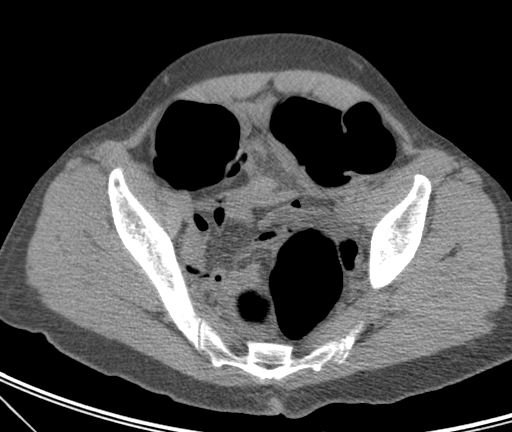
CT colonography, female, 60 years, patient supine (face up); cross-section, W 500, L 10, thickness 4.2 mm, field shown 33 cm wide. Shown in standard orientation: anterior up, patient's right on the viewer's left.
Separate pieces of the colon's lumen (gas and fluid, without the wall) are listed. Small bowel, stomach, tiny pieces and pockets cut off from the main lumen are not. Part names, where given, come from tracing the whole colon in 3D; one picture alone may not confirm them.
In pixels: boxes by their left, top, right and bottom edges, outlines as x,y pairs in turn, points as (x, y).
Level: about 8 cm below the iliac crests. 3 separate pieces of colon lumen.
1. Cecum, on the patient's right: (l=157, t=102, r=237, b=187); 4.7 cm wide; filled with gas.
2. Transverse colon, on the patient's left: outline (292,99,338,112,343,137,350,132,345,117,353,117,352,109,358,105,370,105,377,124,392,140,390,161,372,171,345,168,339,173,345,180,320,182,287,140,280,139,272,130,274,114); 3.5 cm wide; gas only.
3. Upper rectum or lowest sigmoid colon: (l=271, t=233, r=340, b=337); 4.3 cm wide; gas-filled, no fluid.